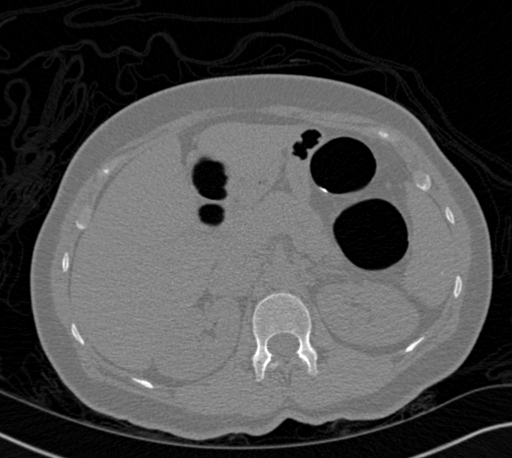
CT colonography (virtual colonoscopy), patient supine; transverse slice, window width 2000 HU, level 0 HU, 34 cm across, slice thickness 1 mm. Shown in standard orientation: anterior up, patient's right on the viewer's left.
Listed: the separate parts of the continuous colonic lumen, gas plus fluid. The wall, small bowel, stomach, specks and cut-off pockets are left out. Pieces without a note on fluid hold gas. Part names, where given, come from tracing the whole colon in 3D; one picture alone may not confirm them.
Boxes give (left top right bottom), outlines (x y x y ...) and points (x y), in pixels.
Level: about 12 cm above the top of the iliac crests. 4 separate pieces of colon lumen.
Hepatic flexure, on the patient's right, at (193 160 225 198): 2.0 cm wide. Hepatic flexure, on the patient's right, at (200 205 222 223): 1.2 cm wide. Transverse colon near the splenic flexure, on the patient's left, at (311 137 375 193): 3.6 cm wide. Descending colon near the splenic flexure, on the patient's left, at (334 199 407 269): 4.5 cm wide.
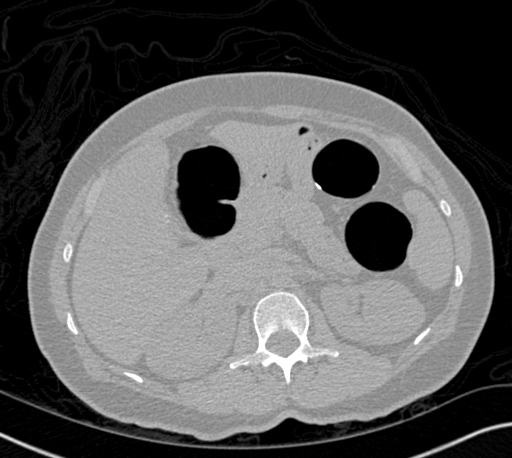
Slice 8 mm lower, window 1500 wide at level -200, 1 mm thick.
The open lumen of the colon shows in 3 places.
Hepatic flexure, on the patient's right, at (178 146 239 236): 3.6 cm wide. Transverse colon near the splenic flexure, on the patient's left, at (312 140 378 197): 3.7 cm wide. Descending colon near the splenic flexure, on the patient's left, at (345 202 411 270): 4.2 cm wide.
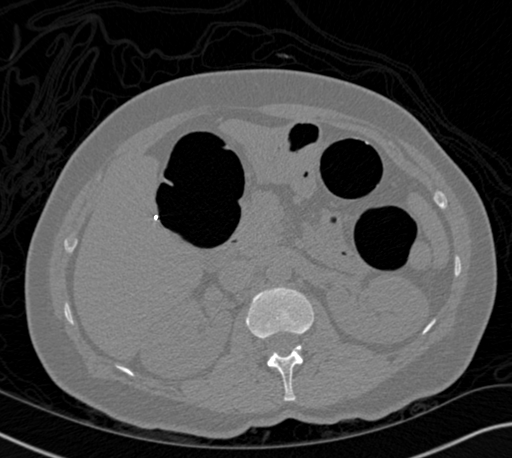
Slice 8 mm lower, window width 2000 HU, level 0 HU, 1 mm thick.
3 separate pieces of colon lumen.
Hepatic flexure, on the patient's right, at (156 132 243 247): 4.7 cm wide. Transverse colon near the splenic flexure, on the patient's left, at (320 139 382 198): 3.9 cm wide. Descending colon, on the patient's left, at (354 206 416 269): 3.8 cm wide.